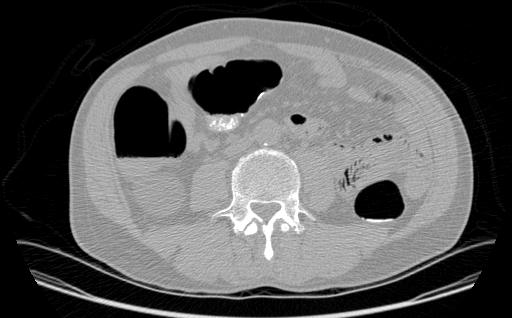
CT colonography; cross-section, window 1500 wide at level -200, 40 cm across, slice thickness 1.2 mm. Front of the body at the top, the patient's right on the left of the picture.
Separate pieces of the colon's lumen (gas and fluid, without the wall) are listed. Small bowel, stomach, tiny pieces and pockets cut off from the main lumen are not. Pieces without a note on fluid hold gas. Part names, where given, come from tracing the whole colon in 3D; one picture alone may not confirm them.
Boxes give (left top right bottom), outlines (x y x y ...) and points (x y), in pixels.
Position: supine (lying on the back), as the fluid layers on the back side.
Height: about 2 cm above the iliac crests. 3 separate pieces of colon lumen.
Ascending colon, on the patient's right, at (114 87 185 186): 4.3 cm wide, 25% of it is fluid, not tagged, about 50 HU, up to 25 mm deep, fluid at (115 155 180 186). Transverse colon, on the patient's right, at outline (236 60 271 61 279 67 281 76 276 85 265 87 257 95 235 127 217 131 209 127 205 116 207 111 193 96 189 82 205 70 212 75 217 67 225 68 227 63): 3.9 cm wide, about 15% fluid, tagged (250 HU), up to 16 mm deep, fluid at (205 111 245 131). Descending colon, on the patient's left, at (355 181 403 218): 2.8 cm wide, gas-filled; some tagged residue lies along the wall.